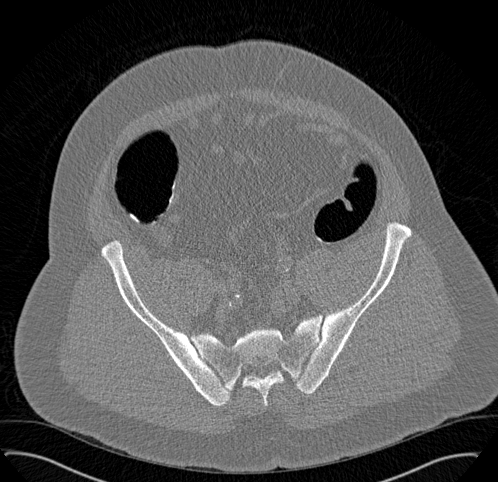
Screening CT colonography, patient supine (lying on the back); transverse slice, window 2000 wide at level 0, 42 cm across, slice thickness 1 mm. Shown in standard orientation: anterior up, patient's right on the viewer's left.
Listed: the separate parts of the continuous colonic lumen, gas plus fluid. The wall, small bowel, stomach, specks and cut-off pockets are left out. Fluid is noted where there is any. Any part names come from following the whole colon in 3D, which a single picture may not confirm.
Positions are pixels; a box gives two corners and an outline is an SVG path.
Height: about 7 cm below the iliac crests. 2 separate pieces of colon lumen.
1. Cecum, on the patient's right: x1=115 y1=131 x2=177 y2=222; 4.7 cm wide; a little fluid, contrast-tagged, about 1140 HU, up to 7 mm deep, fluid at x1=130 y1=213 x2=136 y2=220.
2. Sigmoid colon, on the patient's left: outline M361 164L366 167L368 165L375 177V196L369 213L361 224L345 237L334 241L322 239L316 234L314 225L319 212L336 200L342 201L347 211L353 210L345 191L348 185L360 180L354 173Z; 2.9 cm wide; gas, with bright residue at its wall.
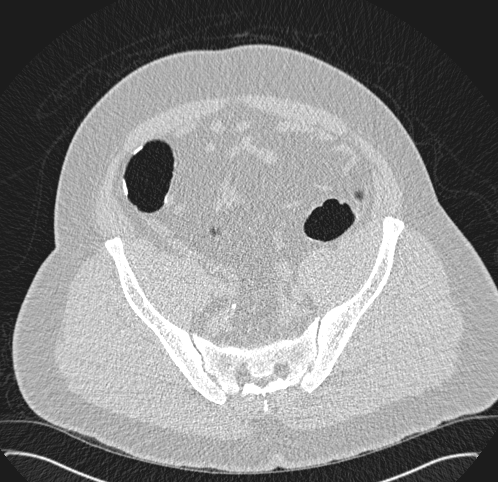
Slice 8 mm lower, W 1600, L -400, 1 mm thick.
Colon lumen: 2 pieces.
1. Cecum, on the patient's right: x1=124 y1=141 x2=173 y2=212; 3.7 cm wide; gas, with bright residue at its wall.
2. Sigmoid colon, on the patient's left: x1=304 y1=199 x2=353 y2=240; 2.8 cm wide.
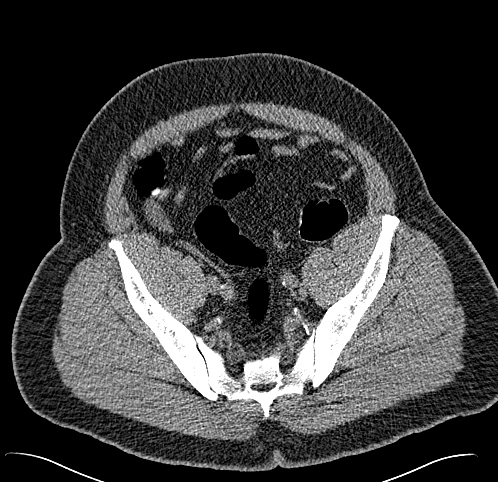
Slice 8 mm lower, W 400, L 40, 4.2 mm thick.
5 separate pieces of colon lumen.
1. Cecum, on the patient's right: x1=136 y1=160 x2=160 y2=190; 1.6 cm wide; gas-filled; some tagged residue lies along the wall.
2. Sigmoid colon near the rectum, near the midline: outline M215 208L225 214L231 226L235 227L236 234L255 249L259 256L257 261L239 263L227 260L202 241L197 232V220L206 210Z; 2.8 cm wide.
3. Sigmoid colon, near the midline: x1=215 y1=180 x2=236 y2=197; 1.3 cm wide.
4. Rectum near the sigmoid colon, near the midline: x1=254 y1=287 x2=262 y2=300; 0.5 cm wide.
5. Sigmoid colon, on the patient's left: x1=301 y1=201 x2=345 y2=239; 2.6 cm wide.